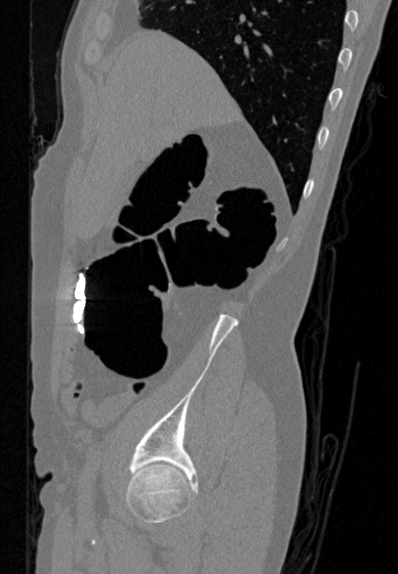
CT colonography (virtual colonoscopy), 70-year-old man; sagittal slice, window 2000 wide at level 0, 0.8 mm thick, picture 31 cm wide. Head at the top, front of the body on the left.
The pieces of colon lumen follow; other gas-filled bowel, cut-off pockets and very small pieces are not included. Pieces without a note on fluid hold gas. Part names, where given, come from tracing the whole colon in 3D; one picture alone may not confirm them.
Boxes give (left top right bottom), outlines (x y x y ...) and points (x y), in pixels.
The fluid lies against the anterior wall of the bowel, so the patient is prone (face down).
The plane lies 9 cm right of the midline. 4 separate pieces of colon lumen.
1. Cecum: (72 239 167 378); 6.3 cm wide; about 5% fluid, tagged bright, near 2990 HU, up to 12 mm deep, fluid at (72 274 86 335).
2. Transverse colon: (113 227 135 241); 1.0 cm wide.
3. Transverse colon running into the right colic (hepatic) flexure: outline (191 134 201 139 206 151 205 165 196 186 187 181 188 196 184 202 176 202 180 207 178 212 144 235 120 223 124 207 133 206 129 197 140 177 165 149 180 144); 3.5 cm wide.
4. Ascending colon: outline (240 188 261 190 265 194 262 202 272 205 273 211 269 213 275 218 275 235 264 257 255 266 247 266 245 278 232 288 195 280 193 284 178 285 172 278 158 234 168 229 175 242 177 226 204 220 209 232 214 228 228 237 230 231 217 220 219 209 224 206 217 201 224 192); 4.0 cm wide.